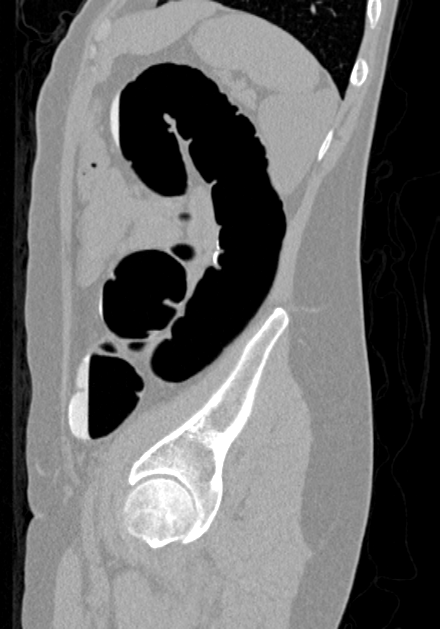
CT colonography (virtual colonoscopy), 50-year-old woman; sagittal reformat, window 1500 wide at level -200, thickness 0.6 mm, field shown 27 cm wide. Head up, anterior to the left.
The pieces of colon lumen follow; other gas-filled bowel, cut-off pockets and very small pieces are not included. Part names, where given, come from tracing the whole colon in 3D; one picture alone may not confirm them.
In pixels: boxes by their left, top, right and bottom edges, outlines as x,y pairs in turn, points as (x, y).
Position: prone (lying on the front), as the fluid layers on the anterior side.
The plane lies 8 cm left of the midline. The open lumen of the colon shows in 4 places.
| Part | Place | Width | Content |
| --- | --- | --- | --- |
| sigmoid colon | (l=68, t=353, r=142, b=438) | 3.7 cm | fluid fills about 30%, tagged (370 HU), up to 15 mm deep, fluid at (l=68, t=353, r=92, b=438) |
| transverse colon | (l=99, t=250, r=185, b=338) | 3.7 cm | under 5% fluid, tagged (330 HU), up to 3 mm deep, fluid at (l=99, t=293, r=103, b=315) |
| stretch from the sigmoid-descending junction to the left colic (splenic) flexure | outline (161,63,201,71,236,107,234,114,251,123,285,222,273,279,252,317,209,364,180,382,154,372,152,358,161,342,172,338,172,326,185,315,206,269,222,268,222,225,212,198,217,180,204,179,190,155,193,139,183,138,176,118,163,112,186,185,183,194,156,192,117,147,111,125,117,94) | 3.9 cm | under 5% fluid, tagged (410 HU), up to 6 mm deep, fluid at (l=111, t=94, r=120, b=147) |
| transverse colon | (l=173, t=245, r=191, b=258) | 0.8 cm | no fluid |